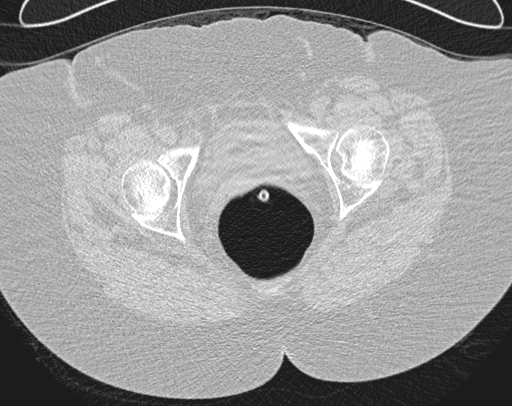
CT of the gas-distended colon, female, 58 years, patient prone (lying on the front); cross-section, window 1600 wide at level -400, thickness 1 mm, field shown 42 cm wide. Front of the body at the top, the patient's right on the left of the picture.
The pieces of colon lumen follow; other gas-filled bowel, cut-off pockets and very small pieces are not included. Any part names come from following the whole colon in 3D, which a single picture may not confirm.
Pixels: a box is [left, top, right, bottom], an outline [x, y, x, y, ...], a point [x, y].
Height: about 12 cm below the top of the iliac crests. The open lumen of the colon shows in one place.
1. Loop of colon, near the midline: [219, 186, 313, 278]; 7.0 cm wide; filled with gas.
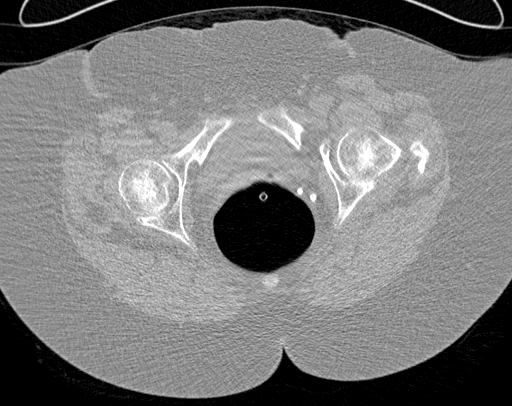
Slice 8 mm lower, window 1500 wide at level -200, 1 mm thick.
The open lumen of the colon shows in one place.
1. Loop of colon, across the midline: [214, 183, 314, 271]; 6.9 cm wide; no fluid.
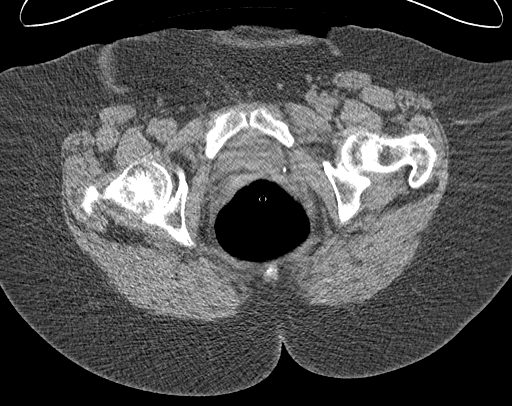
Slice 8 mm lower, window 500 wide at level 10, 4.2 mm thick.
The open lumen of the colon shows in one place.
1. Loop of colon, near the midline: [216, 182, 307, 257]; 5.7 cm wide; gas only.